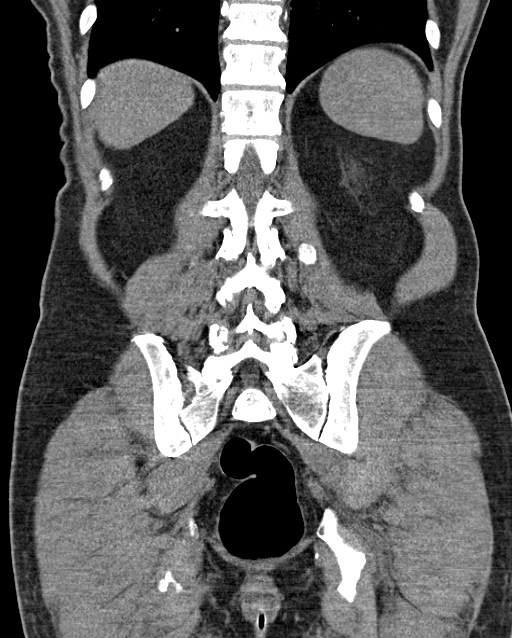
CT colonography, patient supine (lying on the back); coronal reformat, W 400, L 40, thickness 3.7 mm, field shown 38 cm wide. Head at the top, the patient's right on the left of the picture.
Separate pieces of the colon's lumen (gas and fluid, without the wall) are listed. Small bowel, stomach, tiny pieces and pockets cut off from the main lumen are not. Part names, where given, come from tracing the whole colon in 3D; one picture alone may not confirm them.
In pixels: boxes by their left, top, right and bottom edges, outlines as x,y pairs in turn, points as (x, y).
The open lumen of the colon shows in one place.
| Part | Side | Place | Width | Content |
| --- | --- | --- | --- | --- |
| loop of colon | near the midline | (l=220, t=440, r=301, b=556) | 5.5 cm | filled with gas |